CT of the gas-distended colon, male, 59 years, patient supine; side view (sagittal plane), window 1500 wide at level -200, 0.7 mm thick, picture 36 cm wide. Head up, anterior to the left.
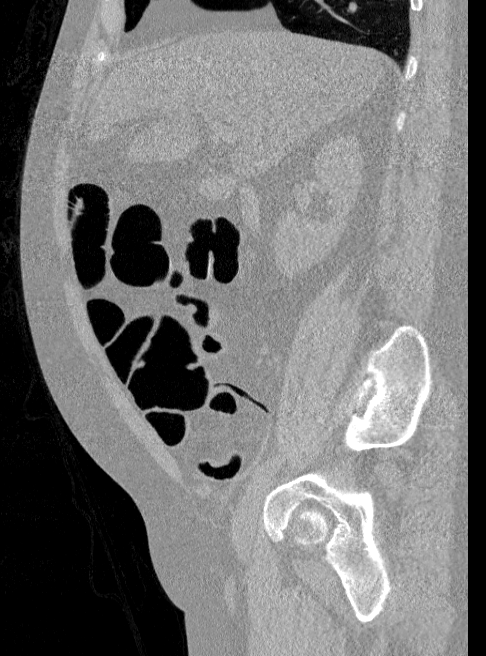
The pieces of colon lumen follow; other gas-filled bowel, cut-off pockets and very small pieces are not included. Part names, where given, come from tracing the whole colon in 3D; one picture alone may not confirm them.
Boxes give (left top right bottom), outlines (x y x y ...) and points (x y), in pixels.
The plane lies 6 cm right of the midline. Colon lumen: 4 pieces.
| Part | Place | Width | Content |
| --- | --- | --- | --- |
| colonic loop | (110 204 171 286) | 3.5 cm | gas-filled, no fluid |
| colonic loop | outline (164 317 177 322 188 336 195 360 185 368 201 367 204 373 206 394 199 407 183 410 154 405 142 409 128 387 135 370 146 364 142 356 150 348 151 339) | 3.7 cm | no fluid |
| colonic loop | (171 273 181 286) | 0.7 cm | gas-filled, no fluid |
| colonic loop | (186 218 238 282) | 1.9 cm | gas-filled; some tagged residue lies along the wall |